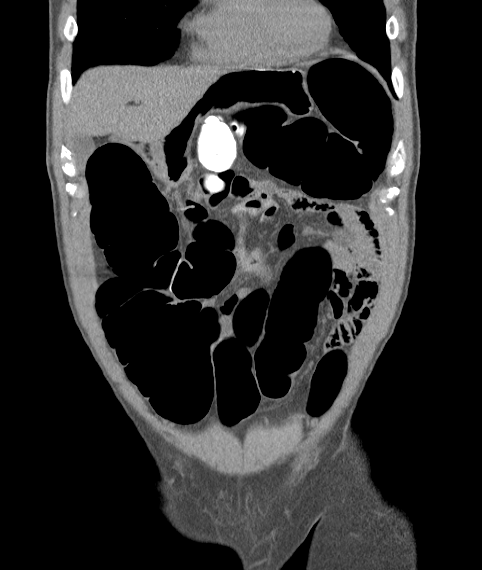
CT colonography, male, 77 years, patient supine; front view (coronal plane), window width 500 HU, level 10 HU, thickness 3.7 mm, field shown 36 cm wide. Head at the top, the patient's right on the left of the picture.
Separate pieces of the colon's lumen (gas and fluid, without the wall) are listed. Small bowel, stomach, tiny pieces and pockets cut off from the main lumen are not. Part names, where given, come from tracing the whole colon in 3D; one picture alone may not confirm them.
Boxes give (left top right bottom), outlines (x y x y ...) and points (x y), in pixels.
The open lumen of the colon shows in 10 places.
1. Transverse colon running into the hepatic flexure, on the patient's right: (87 144 178 287); 5.2 cm wide; almost all gas.
2. Upper cecum or lowest ascending colon, on the patient's right: outline (114 279 135 284 138 288 119 304 101 315 97 307 98 291 103 284); 1.9 cm wide; no fluid.
3. Cecum, on the patient's right: (103 291 216 422); 6.0 cm wide; gas-filled, no fluid.
4. Transverse colon, near the midline: (172 222 234 297); 2.9 cm wide; almost all gas.
5. Transverse colon, near the midline: (198 116 235 170); 2.8 cm wide; filled with fluid, tagged (1230 HU).
6. Sigmoid colon, near the midline: (214 342 259 422); 3.0 cm wide; gas only.
7. Sigmoid colon, near the midline: (234 292 266 343); 2.0 cm wide; filled with gas.
8. Transverse colon near the left colic (splenic) flexure, on the patient's left: outline (338 59 352 62 369 74 389 105 391 132 383 166 369 179 369 188 354 197 310 194 303 189 303 174 298 182 289 181 273 174 268 162 264 166 253 162 244 150 249 114 272 108 282 115 280 128 301 120 317 121 325 130 324 144 329 143 331 134 337 135 363 156 361 140 349 137 335 126 310 91 312 70 322 62); 4.5 cm wide; no fluid.
9. Sigmoid colon, on the patient's left: outline (309 250 320 250 326 256 328 285 316 302 310 336 299 342 304 350 301 362 296 369 278 375 289 380 288 388 279 396 269 396 260 386 256 353 267 336 273 298 286 268 298 254); 3.4 cm wide; no fluid.
10. Sigmoid colon, on the patient's left: (310 352 345 413); 2.0 cm wide; filled with gas.